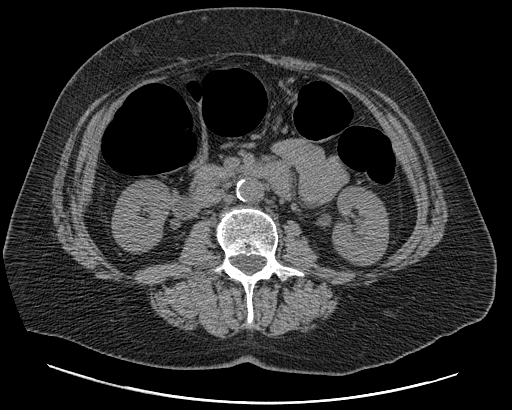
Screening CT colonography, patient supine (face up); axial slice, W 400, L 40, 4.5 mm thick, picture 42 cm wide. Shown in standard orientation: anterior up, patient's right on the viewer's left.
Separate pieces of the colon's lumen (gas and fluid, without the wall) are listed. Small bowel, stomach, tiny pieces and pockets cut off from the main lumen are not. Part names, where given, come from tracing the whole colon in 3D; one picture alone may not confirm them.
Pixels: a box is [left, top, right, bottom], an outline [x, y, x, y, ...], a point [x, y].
Level: about 3 cm above the iliac crests. Colon lumen: 4 pieces.
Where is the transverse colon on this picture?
Near the midline, [203, 70, 265, 135], 5.0 cm wide, gas-filled, no fluid; on the patient's left, [295, 83, 350, 139], 3.3 cm wide, filled with gas.
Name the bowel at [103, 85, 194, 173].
Ascending colon, 5.7 cm wide, gas only.
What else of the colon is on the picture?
Descending colon, on the patient's left, [339, 127, 392, 180], 3.1 cm wide, gas only.
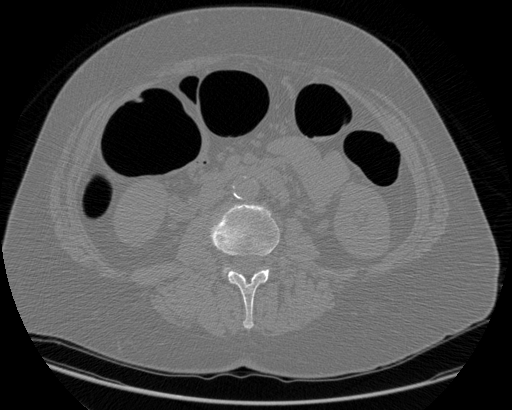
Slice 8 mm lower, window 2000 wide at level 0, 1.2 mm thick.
The open lumen of the colon shows in 5 places.
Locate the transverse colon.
Near the midline, [199, 71, 268, 136], 5.2 cm wide, gas only; on the patient's left, [295, 84, 351, 136], 4.0 cm wide, no fluid.
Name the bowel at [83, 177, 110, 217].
Cecum, 1.9 cm wide, gas-filled, no fluid.
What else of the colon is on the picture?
Ascending colon, on the patient's right, [102, 89, 200, 176], 6.0 cm wide, gas-filled, no fluid.
Descending colon, on the patient's left, [344, 131, 399, 185], 3.2 cm wide, gas-filled, no fluid.
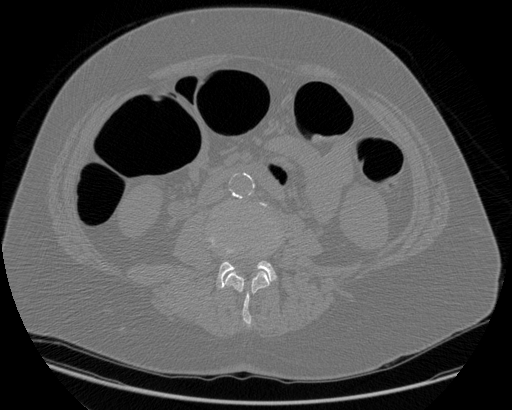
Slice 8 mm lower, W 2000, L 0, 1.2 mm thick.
Colon lumen: 5 pieces.
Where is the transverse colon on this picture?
Near the midline, [197, 70, 269, 134], 5.2 cm wide, no fluid; on the patient's left, [295, 82, 352, 135], 4.0 cm wide, gas-filled, no fluid.
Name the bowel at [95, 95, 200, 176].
Ascending colon, 6.1 cm wide, no fluid.
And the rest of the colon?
Cecum, on the patient's right, [78, 164, 123, 224], 3.5 cm wide, filled with gas.
Descending colon, on the patient's left, [358, 139, 402, 180], 2.9 cm wide, gas only.